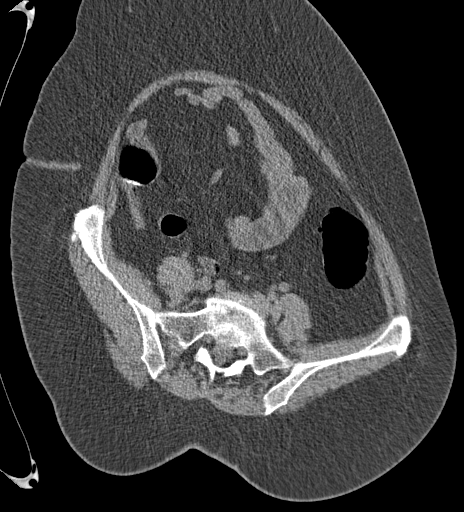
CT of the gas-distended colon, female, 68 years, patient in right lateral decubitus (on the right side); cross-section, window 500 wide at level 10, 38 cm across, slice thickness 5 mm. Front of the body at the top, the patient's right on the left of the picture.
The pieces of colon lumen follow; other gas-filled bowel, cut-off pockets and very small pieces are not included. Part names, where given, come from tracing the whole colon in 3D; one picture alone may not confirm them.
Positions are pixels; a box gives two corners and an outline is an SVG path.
Height: about 4 cm below the iliac crests. The open lumen of the colon shows in 2 places.
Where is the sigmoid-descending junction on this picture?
On the patient's left, x1=323 y1=214 x2=366 y2=286, 3.4 cm wide, filled with gas.
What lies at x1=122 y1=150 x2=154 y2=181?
Cecum, 2.2 cm wide, gas, with bright residue at its wall.